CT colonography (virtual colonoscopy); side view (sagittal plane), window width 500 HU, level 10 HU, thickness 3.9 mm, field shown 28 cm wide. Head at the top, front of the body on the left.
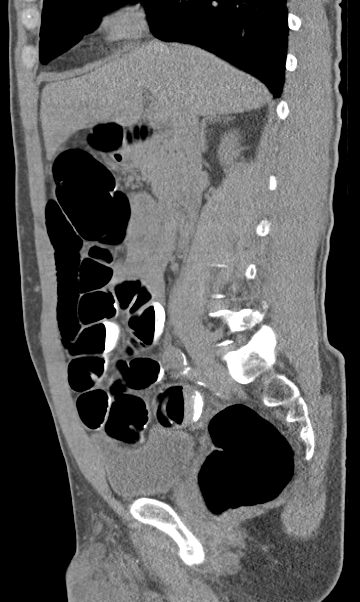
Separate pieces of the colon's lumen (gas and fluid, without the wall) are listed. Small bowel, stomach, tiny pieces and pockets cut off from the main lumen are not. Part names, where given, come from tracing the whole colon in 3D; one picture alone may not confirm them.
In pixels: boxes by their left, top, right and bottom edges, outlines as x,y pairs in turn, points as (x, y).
Patient supine: fluid settles along the back wall.
The plane lies 4 cm right of the midline. The open lumen of the colon shows in 5 places.
1. Transverse colon: (l=54, t=151, r=128, b=242); 3.6 cm wide; gas only.
2. Transverse colon near the hepatic flexure: (l=91, t=125, r=121, b=148); 1.7 cm wide; filled with gas.
3. Sigmoid colon: (l=106, t=395, r=146, b=438); 2.1 cm wide; gas-filled, no fluid.
4. Sigmoid colon: (l=168, t=391, r=202, b=422); 2.3 cm wide; fluid fills about 60%, tagged (230 HU), up to 17 mm deep, fluid at (l=181, t=392, r=202, b=421).
5. Rectum: (l=200, t=405, r=292, b=510); 5.3 cm wide; filled with gas.